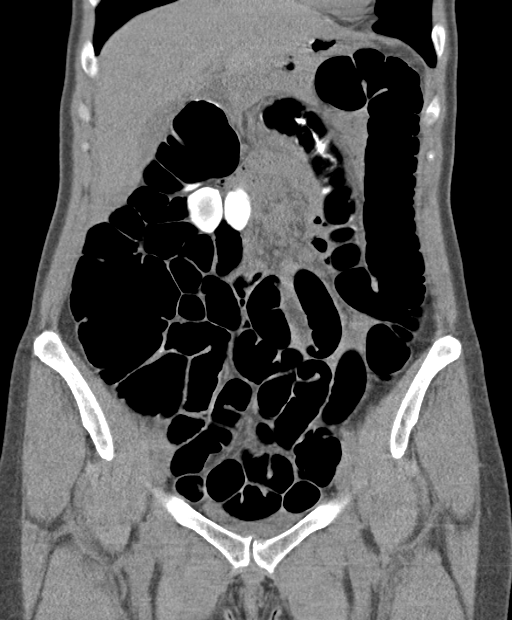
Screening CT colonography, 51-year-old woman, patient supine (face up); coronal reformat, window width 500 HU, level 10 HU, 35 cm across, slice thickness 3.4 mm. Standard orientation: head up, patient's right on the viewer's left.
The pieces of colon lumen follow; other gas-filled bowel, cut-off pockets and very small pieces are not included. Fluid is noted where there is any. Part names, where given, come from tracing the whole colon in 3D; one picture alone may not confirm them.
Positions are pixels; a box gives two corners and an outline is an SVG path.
Colon lumen: 14 pieces.
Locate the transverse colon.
On the patient's right, x1=190 y1=188 x2=249 y2=231, 2.3 cm wide, fluid-filled, almost no gas, contrast-tagged, about 830 HU; on the patient's left, outline M282 103H292L308 112L321 135L330 140L332 150L340 164L337 176L330 177L321 173L316 164V158L304 140L296 132L279 128L271 121L269 117L271 113Z, 1.9 cm wide, both gas and fluid; splenic flexure running into the transverse colon, on the patient's left, outline M369 49L383 56V64L397 58L414 71L421 98L419 110L411 112L417 131L409 137L417 140L410 207L423 293L419 303L392 318L354 307L336 286L339 275L360 268L372 293H380L381 277L367 260L366 151L369 104L389 88L369 96V82L360 76L364 102L345 109L325 100L316 83L322 64L336 57L349 58L358 76L354 55Z, 3.4 cm wide; on the patient's left, x1=327 y1=191 x2=349 y2=221, 1.4 cm wide; on the patient's left, x1=334 y1=246 x2=357 y2=267, 1.4 cm wide.
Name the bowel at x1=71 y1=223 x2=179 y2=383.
Ascending colon near the cecum, 5.2 cm wide.
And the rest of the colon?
Ascending colon, on the patient's right, outline M123 208H127L133 211L142 223L140 231L138 232L137 236L131 235L123 231L121 228L112 222V215Z, 1.4 cm wide.
Cecum, on the patient's right, x1=120 y1=356 x2=184 y2=413, 3.0 cm wide.
Ascending colon near the right colic (hepatic) flexure, on the patient's right, outline M154 163H156L164 171L171 175L179 185L177 189L163 191L157 189L156 187L148 183L146 179V172L149 170V167Z, 1.3 cm wide.
Right colic (hepatic) flexure running into the ascending colon, on the patient's right, x1=157 y1=102 x2=238 y2=180, 3.2 cm wide.
Sigmoid colon, near the midline, outline M247 331H251L254 335L252 344L254 347L262 342L275 351L270 359V364L274 365L276 363L278 366L277 370L264 376L258 383L242 373L234 358L238 339Z, 2.1 cm wide.
Sigmoid colon, near the midline, x1=282 y1=351 x2=299 y2=369, 1.0 cm wide.
Sigmoid colon, on the patient's left, outline M321 430L318 437L322 441L335 439L339 447V458L333 467L332 475L322 486L307 476L308 469L304 465H298L296 461L298 455L295 451L298 445H301L307 438H311Z, 2.3 cm wide.
Sigmoid-descending junction, on the patient's left, x1=367 y1=325 x2=407 y2=371, 2.4 cm wide.